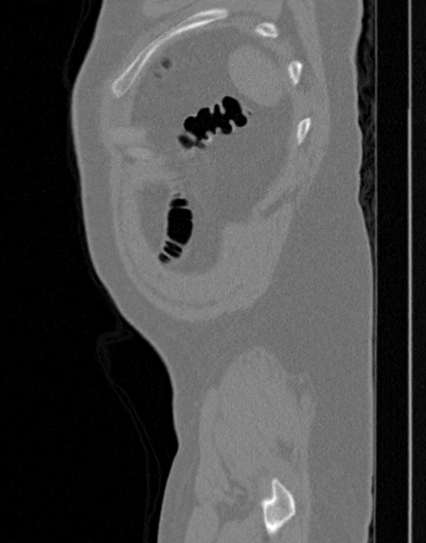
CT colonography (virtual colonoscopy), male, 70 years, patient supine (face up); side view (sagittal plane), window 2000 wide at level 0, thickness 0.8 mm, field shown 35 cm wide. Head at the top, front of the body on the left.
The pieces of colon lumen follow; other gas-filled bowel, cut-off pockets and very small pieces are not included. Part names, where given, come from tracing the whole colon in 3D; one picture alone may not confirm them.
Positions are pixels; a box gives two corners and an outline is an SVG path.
The plane lies 15 cm left of the midline. The open lumen of the colon shows in 3 places.
1. Descending colon: x1=165 y1=242 x2=180 y2=255; 0.5 cm wide; no fluid.
2. Descending colon: x1=168 y1=199 x2=191 y2=243; 1.8 cm wide; gas only.
3. Descending colon: outline M225 97H231L237 102L240 112L245 118L243 125H237L230 118L227 122L230 126L228 133H224L219 126H216L214 133L211 130H206L204 133L205 137L199 139L185 128V121L189 117L195 118L201 109L207 108L208 112L212 115L215 112L216 104L218 111L223 115L226 112L223 105V99Z; 1.5 cm wide; gas only.